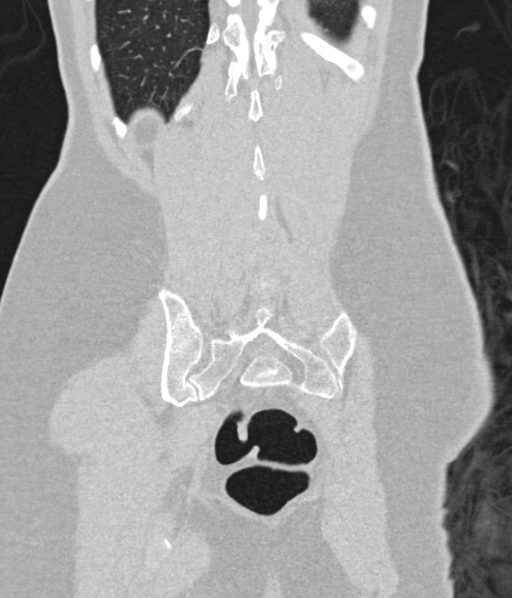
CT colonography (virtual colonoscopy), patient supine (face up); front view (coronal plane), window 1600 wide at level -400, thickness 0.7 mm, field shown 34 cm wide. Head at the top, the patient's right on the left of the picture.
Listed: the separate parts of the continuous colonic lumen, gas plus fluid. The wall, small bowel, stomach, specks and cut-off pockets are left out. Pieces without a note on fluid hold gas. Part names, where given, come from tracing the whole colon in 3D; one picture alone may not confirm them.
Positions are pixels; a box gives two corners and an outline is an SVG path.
2 separate pieces of colon lumen.
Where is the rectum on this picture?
Near the midline, x1=226 y1=467 x2=307 y2=513, 3.0 cm wide.
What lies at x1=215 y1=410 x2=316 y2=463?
Rectosigmoid region, 2.7 cm wide.